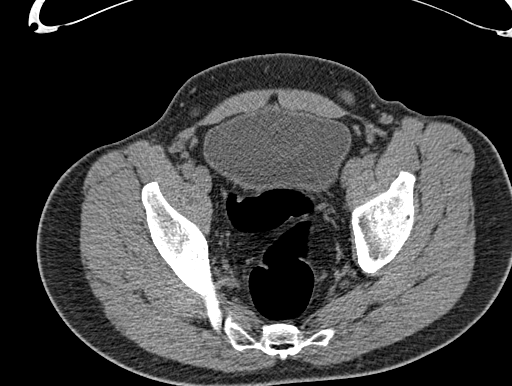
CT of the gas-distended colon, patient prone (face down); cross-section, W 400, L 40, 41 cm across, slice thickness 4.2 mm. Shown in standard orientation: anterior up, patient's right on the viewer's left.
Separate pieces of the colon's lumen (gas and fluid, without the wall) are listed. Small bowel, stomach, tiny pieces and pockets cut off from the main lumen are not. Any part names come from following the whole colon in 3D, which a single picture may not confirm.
Positions are pixels; a box gives two corners and an outline is an SVG path.
Level: about 12 cm below the top of the iliac crests. 3 separate pieces of colon lumen.
Sigmoid colon near the rectum, near the midline, at x1=229 y1=191 x2=310 y2=229: 2.7 cm wide, gas-filled, no fluid. Rectum near the sigmoid colon, near the midline, at x1=250 y1=244 x2=312 y2=317: 4.1 cm wide, filled with gas. Upper rectum or lowest sigmoid colon at x1=284 y1=225 x2=304 y2=242: 0.9 cm wide, filled with gas.